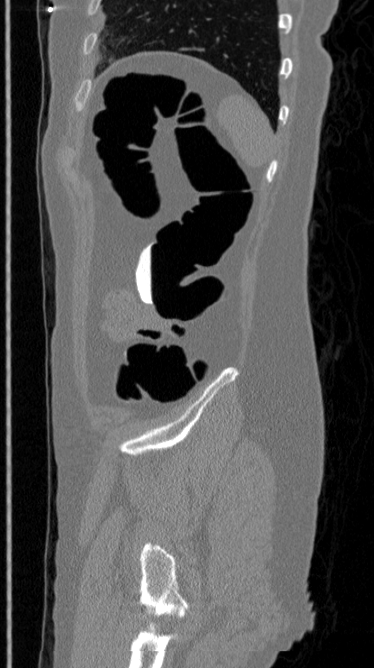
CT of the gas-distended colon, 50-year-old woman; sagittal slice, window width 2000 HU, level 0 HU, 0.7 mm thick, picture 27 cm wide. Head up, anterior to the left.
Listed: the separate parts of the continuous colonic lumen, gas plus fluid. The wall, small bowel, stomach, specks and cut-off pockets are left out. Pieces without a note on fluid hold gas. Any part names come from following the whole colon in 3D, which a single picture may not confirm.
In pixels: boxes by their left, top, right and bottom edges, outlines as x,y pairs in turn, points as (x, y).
Position: prone, as the fluid layers on the front side.
The plane lies 11 cm left of the midline. Colon lumen: 6 pieces.
1. Splenic flexure running into the transverse colon: outline (131,73,170,76,184,83,172,115,165,117,157,106,152,108,156,121,151,127,154,134,149,146,133,142,126,145,147,154,136,162,148,162,148,172,153,175,159,203,152,215,145,217,135,215,123,203,105,171,97,149,101,138,93,129,95,117,107,108,104,92,108,83,114,77); 3.5 cm wide.
2. Junction of the sigmoid and descending colon: (l=117, t=344, r=194, b=401); 3.3 cm wide.
3. Descending colon: outline (197,126,209,131,234,159,249,186,239,191,251,193,251,203,243,225,234,232,217,261,210,265,194,263,195,270,178,282,184,287,200,278,214,277,222,285,217,299,192,318,166,318,155,303,144,302,137,289,136,269,142,251,151,243,157,244,158,232,171,222,183,225,184,213,192,213,201,203,201,196,225,191,197,190,183,167,175,129); 3.5 cm wide; about 5% fluid, tagged (1210 HU), up to 14 mm deep, fluid at (l=136, t=244, r=155, b=304).
4. Descending colon near the splenic flexure: (l=178, t=109, r=204, b=122); 0.7 cm wide.
5. Splenic flexure: (l=180, t=93, r=200, b=112); 1.0 cm wide.
6. Junction of the sigmoid and descending colon: (l=194, t=362, r=206, b=380); 0.8 cm wide.